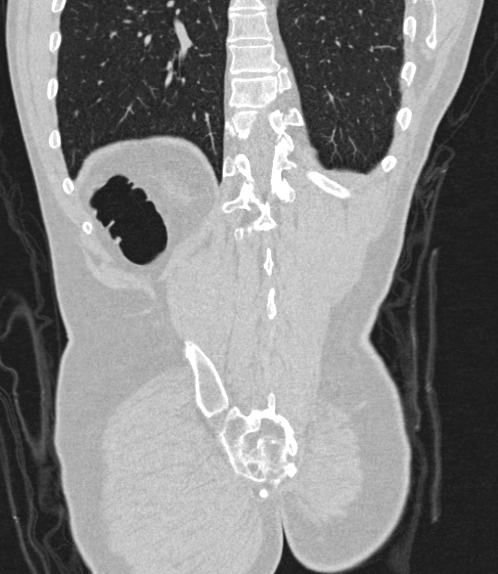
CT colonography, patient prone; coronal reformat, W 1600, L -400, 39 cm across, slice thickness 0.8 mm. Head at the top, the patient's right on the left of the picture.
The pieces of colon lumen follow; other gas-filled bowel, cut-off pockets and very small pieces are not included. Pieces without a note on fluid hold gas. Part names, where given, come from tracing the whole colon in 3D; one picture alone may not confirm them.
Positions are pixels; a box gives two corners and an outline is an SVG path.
One piece of colon lumen.
1. Ascending colon near the right colic (hepatic) flexure, on the patient's right: outline M115 176L124 177L127 184L132 183V190L138 188L143 191L144 201L152 203L165 228L164 248L147 262H134L124 254L120 247L122 238L119 235L113 237L110 231L115 220L111 219L104 225L97 217L98 210L91 204L94 194Z; 3.5 cm wide.